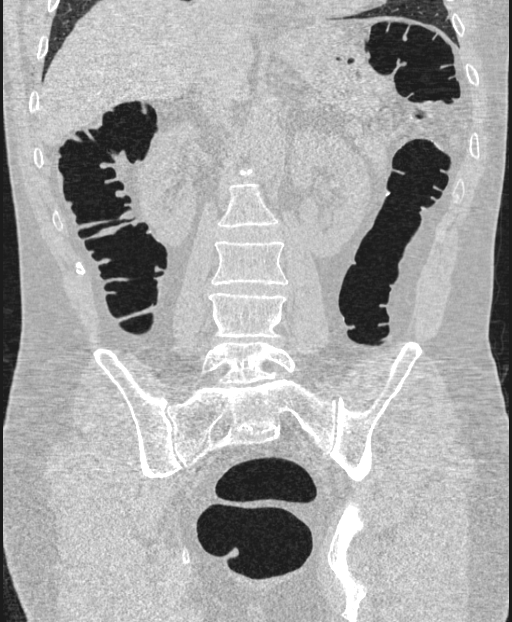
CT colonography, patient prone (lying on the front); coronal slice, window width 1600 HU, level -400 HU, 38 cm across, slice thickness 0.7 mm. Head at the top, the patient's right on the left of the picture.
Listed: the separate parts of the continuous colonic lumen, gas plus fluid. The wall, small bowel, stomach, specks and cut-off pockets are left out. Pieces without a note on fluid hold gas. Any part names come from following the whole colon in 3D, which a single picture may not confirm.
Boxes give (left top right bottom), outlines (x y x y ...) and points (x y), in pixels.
Colon lumen: 7 pieces.
Hepatic flexure running into the upper cecum or lowest ascending colon, on the patient's right, at outline (135 101 139 102 142 114 147 114 148 105 155 113 156 128 142 159 137 157 131 162 124 149 111 149 106 152 113 162 98 164 101 169 114 170 114 177 103 180 105 184 122 184 123 188 115 190 114 195 130 199 123 204 129 208 115 219 125 220 80 236 81 230 114 219 77 222 73 202 65 197 65 178 59 168 60 148 67 140 82 142 77 132 95 141 89 129 101 127 105 113): 3.1 cm wide. Cecum, on the patient's right, at outline (139 223 144 223 147 226 144 232 164 248 165 267 153 266 155 273 162 272 152 277 156 281 154 304 115 316 106 296 117 292 105 286 113 281 131 279 126 276 103 278 99 266 112 260 108 257 95 259 92 256 95 251 88 249 85 241 114 235 122 227 130 224 134 227): 3.4 cm wide. Cecum, on the patient's right, at (121 314 151 332): 1.2 cm wide. Rectum, across the midline, at (197 504 311 578): 4.9 cm wide. Rectosigmoid region, near the midline, at (216 458 315 501): 3.0 cm wide. Descending colon, on the patient's left, at outline (416 139 431 142 448 157 447 169 438 170 447 176 447 181 443 189 434 183 431 187 440 195 430 195 434 202 419 206 419 223 403 247 396 265 397 275 388 285 387 301 378 304 385 308 388 320 376 325 387 326 388 332 378 344 360 343 348 335 356 327 345 321 339 305 340 292 349 268 357 263 355 257 362 240 391 193 387 184 392 172 402 176 406 173 393 167 393 157 406 143): 3.4 cm wide. Descending colon running into the splenic flexure, on the patient's left, at (366 23 459 102): 2.7 cm wide.